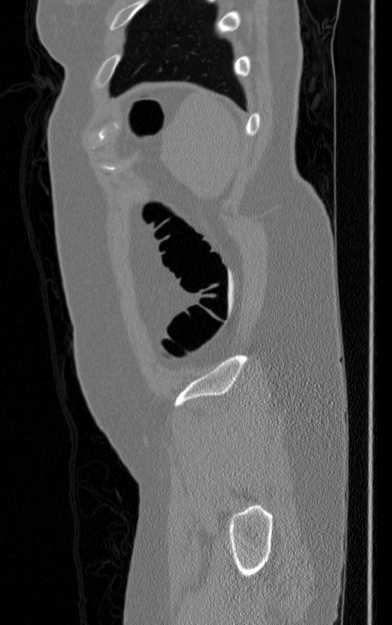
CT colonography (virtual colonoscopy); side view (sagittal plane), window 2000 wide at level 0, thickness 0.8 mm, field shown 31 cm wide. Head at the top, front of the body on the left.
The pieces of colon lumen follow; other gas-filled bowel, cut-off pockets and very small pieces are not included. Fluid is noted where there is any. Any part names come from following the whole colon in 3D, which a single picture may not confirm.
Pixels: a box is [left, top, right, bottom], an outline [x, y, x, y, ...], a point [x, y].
The fluid lies against the posterior wall of the bowel, so the patient is supine.
The plane lies 12 cm left of the midline. 3 separate pieces of colon lumen.
1. Left colic (splenic) flexure: [130, 100, 162, 135]; 2.6 cm wide.
2. Descending colon: outline [152, 202, 165, 207, 201, 234, 209, 251, 215, 252, 231, 273, 232, 306, 224, 319, 200, 303, 201, 298, 217, 296, 216, 292, 203, 292, 218, 287, 218, 281, 197, 291, 188, 291, 181, 285, 182, 278, 163, 263, 162, 255, 166, 251, 160, 250, 160, 243, 171, 234, 158, 238, 155, 233, 171, 218, 163, 219, 156, 226, 154, 221, 147, 222, 143, 211]; 3.3 cm wide; about 5% fluid, contrast-tagged, about 590 HU, up to 6 mm deep, fluid at [226, 270, 233, 315].
3. Junction of the sigmoid and descending colon: outline [195, 305, 221, 323, 216, 331, 200, 345, 192, 350, 184, 347, 182, 355, 174, 355, 162, 344, 163, 339, 174, 341, 168, 333, 168, 327, 177, 315, 184, 313, 190, 316, 188, 309]; 2.6 cm wide.